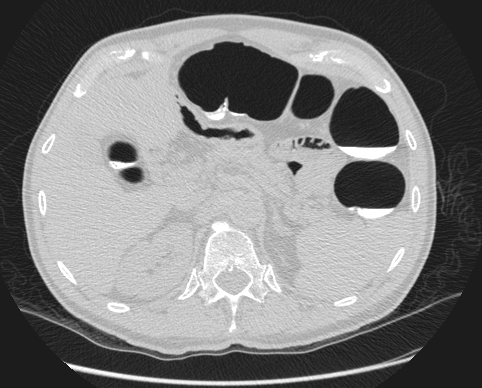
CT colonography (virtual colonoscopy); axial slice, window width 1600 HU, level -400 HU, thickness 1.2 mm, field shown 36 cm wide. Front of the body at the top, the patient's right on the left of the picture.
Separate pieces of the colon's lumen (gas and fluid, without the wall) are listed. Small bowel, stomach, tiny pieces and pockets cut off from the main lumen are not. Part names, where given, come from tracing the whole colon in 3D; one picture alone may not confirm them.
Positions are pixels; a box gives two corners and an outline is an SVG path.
Patient supine (lying on the back): fluid settles along the back wall.
The slice lies about 12 cm above the top of the iliac crests. The open lumen of the colon shows in 6 places.
Hepatic flexure, on the patient's right, at x1=110 y1=143 x2=135 y2=161: 1.3 cm wide, gas-filled; some tagged residue lies along the wall. Hepatic flexure, on the patient's right, at x1=122 y1=168 x2=140 y2=181: 1.0 cm wide, gas, with bright residue at its wall. Transverse colon, across the midline, at x1=179 y1=42 x2=297 y2=119: 4.5 cm wide, under 5% fluid, tagged (590 HU), up to 10 mm deep, fluid at x1=205 y1=106 x2=225 y2=118. Transverse colon, on the patient's left, at x1=292 y1=75 x2=333 y2=118: 2.6 cm wide, gas only. Transverse colon, on the patient's left, at x1=330 y1=87 x2=398 y2=158: 4.5 cm wide, about 15% fluid, contrast-tagged, about 1080 HU, up to 10 mm deep, fluid at x1=339 y1=145 x2=395 y2=158. Descending colon near the left colic (splenic) flexure, on the patient's left, at x1=335 y1=162 x2=404 y2=217: 4.1 cm wide, fluid fills about 10%, tagged bright, near 1030 HU, up to 9 mm deep, fluid at x1=349 y1=206 x2=393 y2=217.
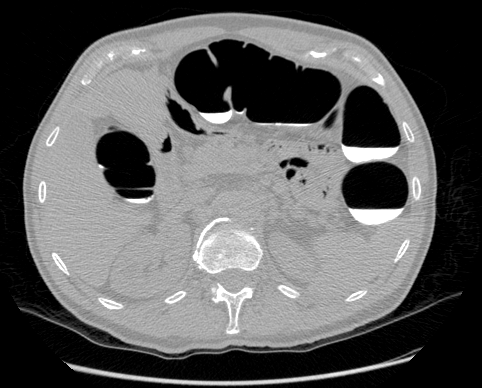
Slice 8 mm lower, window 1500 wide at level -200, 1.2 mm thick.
5 separate pieces of colon lumen.
Hepatic flexure, on the patient's right, at x1=97 y1=131 x2=154 y2=187: 3.2 cm wide, gas only. Hepatic flexure, on the patient's right, at x1=117 y1=189 x2=151 y2=197: 0.6 cm wide, gas-filled; some tagged residue lies along the wall. Transverse colon, across the midline, at x1=175 y1=40 x2=340 y2=126: 4.7 cm wide, a little fluid, tagged (1220 HU), up to 11 mm deep, fluid at x1=200 y1=108 x2=237 y2=122. Transverse colon, on the patient's left, at x1=342 y1=86 x2=399 y2=162: 4.0 cm wide, about 20% fluid, tagged (1140 HU), up to 14 mm deep, fluid at x1=343 y1=144 x2=397 y2=162. Descending colon, on the patient's left, at x1=343 y1=162 x2=407 y2=224: 4.5 cm wide, about 20% fluid, tagged (1090 HU), up to 14 mm deep, fluid at x1=349 y1=206 x2=402 y2=224.
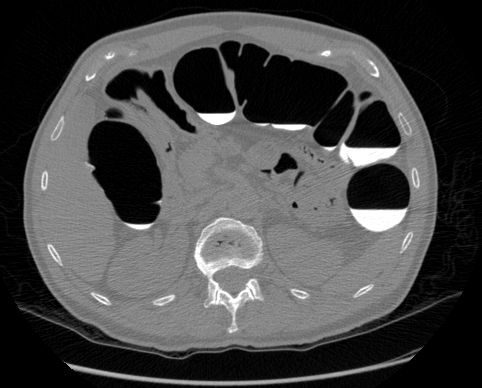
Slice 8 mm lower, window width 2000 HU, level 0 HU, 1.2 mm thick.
Colon lumen: 4 pieces.
Hepatic flexure, on the patient's right, at x1=88 y1=121 x2=161 y2=228: 4.5 cm wide, a little fluid, tagged (1050 HU), up to 5 mm deep, fluid at x1=129 y1=222 x2=151 y2=228. Transverse colon, near the midline, at x1=174 y1=48 x2=235 y2=124: 3.7 cm wide, fluid fills about 10%, tagged (1270 HU), up to 10 mm deep, fluid at x1=198 y1=111 x2=235 y2=124. Transverse colon, on the patient's left, at outline M229 41L239 44L238 57L245 44L265 50L268 55L263 67L272 56L279 55L290 62L302 61L339 74L346 86L329 109L349 91L353 110L337 141L340 145L346 144L358 116L374 102H383L399 135L396 151L387 158L356 166L345 162L340 149L339 153L337 149L327 150L315 139L323 117L299 129L255 124L243 113L248 101L245 98L239 103L235 72L220 49Z: 5.0 cm wide, fluid fills about 10%, tagged (1080 HU), up to 18 mm deep, fluid at x1=259 y1=122 x2=308 y2=129 and x1=322 y1=143 x2=397 y2=166. Descending colon, on the patient's left, at x1=347 y1=164 x2=409 y2=231: 4.5 cm wide, about 30% fluid, contrast-tagged, about 1100 HU, up to 19 mm deep, fluid at x1=350 y1=206 x2=406 y2=231.